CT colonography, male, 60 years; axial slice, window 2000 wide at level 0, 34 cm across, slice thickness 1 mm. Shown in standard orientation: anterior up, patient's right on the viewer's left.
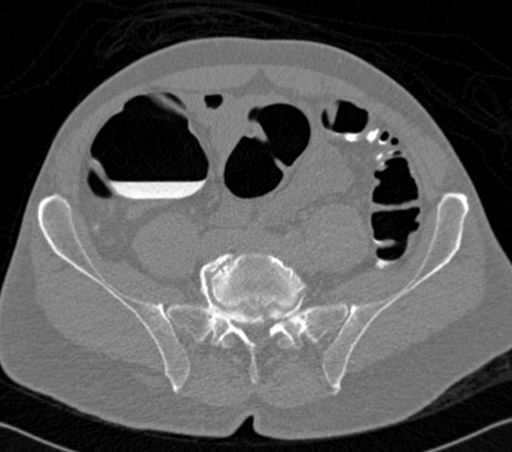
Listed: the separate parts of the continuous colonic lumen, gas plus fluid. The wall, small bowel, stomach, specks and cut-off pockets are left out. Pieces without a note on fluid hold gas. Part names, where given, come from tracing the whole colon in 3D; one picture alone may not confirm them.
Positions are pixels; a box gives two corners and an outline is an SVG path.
Position: supine, as the fluid layers on the back side.
Height: about 4 cm below the iliac crests. The open lumen of the colon shows in 6 places.
1. Cecum-ascending junction, on the patient's right: x1=88 y1=172 x2=109 y2=196; 0.8 cm wide.
2. Cecum, on the patient's right: x1=91 y1=96 x2=207 y2=198; 6.0 cm wide; 15% of it is fluid, tagged (870 HU), up to 13 mm deep, fluid at x1=112 y1=179 x2=203 y2=198.
3. Sigmoid colon, near the midline: outline M277 104L289 105L302 113L309 129L307 143L289 165L278 157L272 158L282 174L273 188L250 197L236 195L225 183L227 161L243 137L263 144L269 142L262 125L255 117H250V113Z; 3.3 cm wide.
4. Sigmoid colon, on the patient's left: x1=332 y1=101 x2=366 y2=131; 1.7 cm wide; gas, with bright residue at its wall.
5. Junction of the sigmoid and descending colon, on the patient's left: outline M411 208H418V212L413 219L417 223V227L408 232L401 254L393 258L391 263L379 267L377 265L379 258L377 250L393 247L398 242L390 237L381 239L375 237L372 215L378 212H392Z; 1.9 cm wide; about 5% fluid, tagged bright, near 620 HU, up to 7 mm deep, fluid at x1=377 y1=257 x2=392 y2=267.
6. Junction of the sigmoid and descending colon, on the patient's left: x1=373 y1=158 x2=417 y2=203; 2.1 cm wide.
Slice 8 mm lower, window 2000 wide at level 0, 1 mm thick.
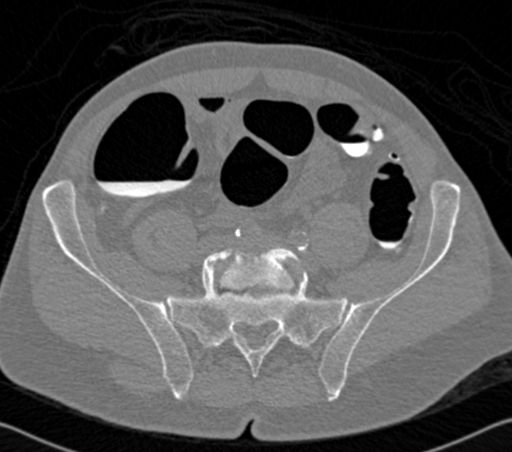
5 separate pieces of colon lumen.
1. Cecum, on the patient's right: x1=94 y1=93 x2=197 y2=195; 5.1 cm wide; 15% of it is fluid, contrast-tagged, about 850 HU, up to 11 mm deep, fluid at x1=98 y1=179 x2=189 y2=195.
2. Sigmoid colon, near the midline: x1=221 y1=137 x2=286 y2=205; 3.7 cm wide.
3. Sigmoid colon, near the midline: x1=244 y1=100 x2=313 y2=154; 3.1 cm wide.
4. Sigmoid colon, on the patient's left: outline M331 104L347 105L357 115L356 120L346 134L348 136L358 135L362 137L368 143L367 153L361 156L350 155L339 144L338 139L321 127L317 115L318 111L321 107Z; 2.1 cm wide; 25% of it is fluid, contrast-tagged, about 1170 HU, up to 11 mm deep, fluid at x1=339 y1=141 x2=368 y2=156.
5. Junction of the sigmoid and descending colon, on the patient's left: x1=370 y1=163 x2=414 y2=240; 2.5 cm wide; gas-filled; some tagged residue lies along the wall.
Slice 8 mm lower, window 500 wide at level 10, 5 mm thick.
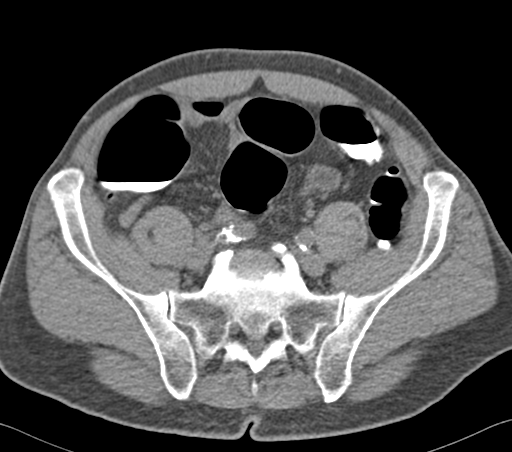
5 separate pieces of colon lumen.
1. Cecum, on the patient's right: x1=100 y1=97 x2=187 y2=190; 4.9 cm wide; 10% of it is fluid, tagged (860 HU), up to 8 mm deep, fluid at x1=102 y1=179 x2=169 y2=190.
2. Sigmoid colon, near the midline: x1=222 y1=144 x2=285 y2=209; 3.6 cm wide.
3. Sigmoid colon, near the midline: x1=240 y1=99 x2=312 y2=151; 3.0 cm wide.
4. Sigmoid colon, on the patient's left: outline M334 107L352 110L369 125L376 142L373 158L352 156L340 144L339 139L332 138L323 131L321 125L323 114L325 110Z; 2.2 cm wide; 25% of it is fluid, tagged (1100 HU), up to 14 mm deep, fluid at x1=340 y1=139 x2=376 y2=159.
5. Junction of the sigmoid and descending colon, on the patient's left: x1=371 y1=178 x2=402 y2=238; 1.7 cm wide; gas, with bright residue at its wall.